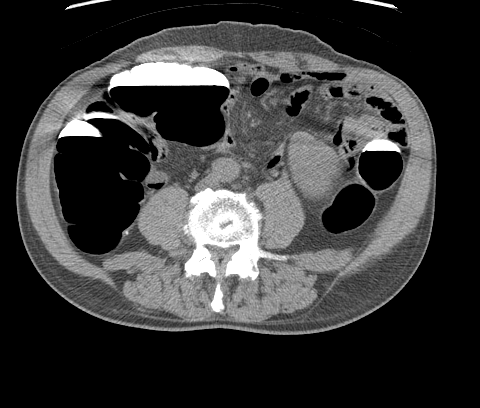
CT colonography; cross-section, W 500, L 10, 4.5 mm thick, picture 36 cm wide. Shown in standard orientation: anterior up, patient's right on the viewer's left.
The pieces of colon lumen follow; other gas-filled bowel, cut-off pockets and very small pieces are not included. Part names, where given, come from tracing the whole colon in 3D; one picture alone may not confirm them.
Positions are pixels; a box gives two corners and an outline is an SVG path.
Patient prone: fluid settles along the anterior wall.
Level: at the iliac crests. 4 separate pieces of colon lumen.
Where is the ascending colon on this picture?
On the patient's right, x1=55 y1=115 x2=148 y2=252, 4.7 cm wide, 5% of it is fluid, tagged bright, near 1260 HU, up to 13 mm deep, fluid at x1=87 y1=115 x2=110 y2=120 and x1=60 y1=121 x2=97 y2=138.
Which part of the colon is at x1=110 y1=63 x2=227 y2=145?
Transverse colon, 4.6 cm wide, about 35% fluid, tagged bright, near 1040 HU, up to 20 mm deep, fluid at x1=110 y1=63 x2=227 y2=89.
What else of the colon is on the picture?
Descending colon near the sigmoid colon, on the patient's left, x1=324 y1=186 x2=373 y2=230, 2.5 cm wide, gas only.
Descending colon, on the patient's left, x1=359 y1=141 x2=401 y2=188, 3.0 cm wide, 20% of it is fluid, tagged (1160 HU), up to 10 mm deep, fluid at x1=364 y1=141 x2=398 y2=153.